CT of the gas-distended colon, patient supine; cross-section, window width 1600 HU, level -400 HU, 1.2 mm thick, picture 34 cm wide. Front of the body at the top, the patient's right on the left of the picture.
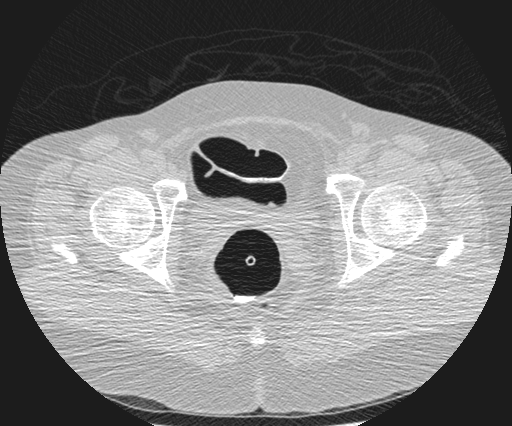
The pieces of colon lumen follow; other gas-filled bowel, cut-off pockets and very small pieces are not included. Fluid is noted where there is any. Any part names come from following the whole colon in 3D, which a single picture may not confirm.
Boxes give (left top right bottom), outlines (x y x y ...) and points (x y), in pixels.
Height: about 14 cm below the top of the iliac crests. One piece of colon lumen.
1. Rectum, near the midline: (215 230 280 294); 4.0 cm wide; gas-filled; some tagged residue lies along the wall.